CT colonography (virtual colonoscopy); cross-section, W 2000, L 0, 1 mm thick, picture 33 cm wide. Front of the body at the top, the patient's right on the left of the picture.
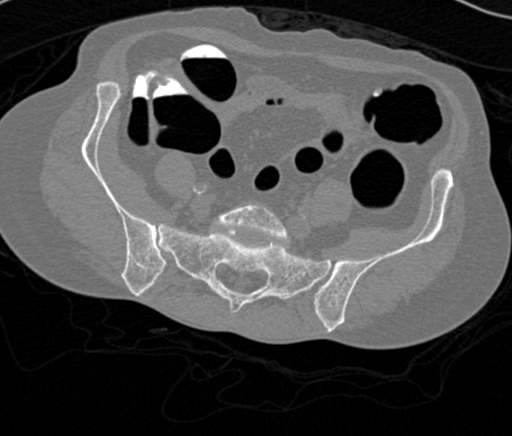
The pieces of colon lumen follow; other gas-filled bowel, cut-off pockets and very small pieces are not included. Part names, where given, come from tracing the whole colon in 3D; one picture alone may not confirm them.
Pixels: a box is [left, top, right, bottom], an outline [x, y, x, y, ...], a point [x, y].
The fluid lies against the front wall of the bowel, so the patient is prone.
The slice lies about 4 cm below the iliac crests. The open lumen of the colon shows in 7 places.
1. Cecum near the ascending colon, on the patient's right: [128, 75, 149, 144]; 1.2 cm wide; fluid fills about 30%, contrast-tagged, about 1360 HU, up to 16 mm deep, fluid at [133, 75, 149, 99].
2. Cecum, on the patient's right: [152, 79, 219, 152]; 3.0 cm wide; about 15% fluid, tagged bright, near 1380 HU, up to 13 mm deep, fluid at [152, 79, 188, 99].
3. Transverse colon, on the patient's right: [181, 45, 235, 100]; 2.7 cm wide; fluid fills about 25%, contrast-tagged, about 1130 HU, up to 11 mm deep, fluid at [181, 45, 226, 61].
4. Sigmoid colon, near the midline: [255, 166, 278, 189]; 1.2 cm wide; filled with gas.
5. Sigmoid colon, on the patient's left: [296, 148, 322, 172]; 1.5 cm wide; gas-filled, no fluid.
6. Junction of the sigmoid and descending colon, on the patient's left: [351, 150, 403, 206]; 3.1 cm wide; filled with gas.
7. Transverse colon, on the patient's left: [364, 85, 441, 142]; 3.5 cm wide; gas only.